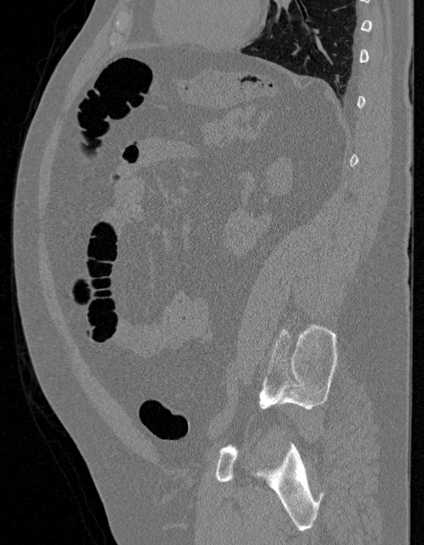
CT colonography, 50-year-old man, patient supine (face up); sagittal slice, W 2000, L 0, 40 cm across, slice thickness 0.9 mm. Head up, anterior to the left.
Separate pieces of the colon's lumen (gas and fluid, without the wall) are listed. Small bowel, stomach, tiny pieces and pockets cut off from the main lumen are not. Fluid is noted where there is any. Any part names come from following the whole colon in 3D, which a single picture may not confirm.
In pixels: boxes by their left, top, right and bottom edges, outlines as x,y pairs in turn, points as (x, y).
The plane lies 5 cm left of the midline. The open lumen of the colon shows in 2 places.
Splenic flexure running into the transverse colon at outline (123,58,139,61,148,67,151,72,150,83,145,93,138,93,143,98,137,106,132,106,129,100,125,101,129,110,124,116,111,118,107,114,102,119,107,123,107,129,94,138,99,140,98,145,89,149,86,147,90,146,90,142,83,133,87,129,81,126,78,118,82,112,80,104,90,99,89,90,97,96,101,95,94,87,100,74,110,64): 3.8 cm wide. Sigmoid colon at (l=140, t=401, r=187, b=439): 2.5 cm wide.